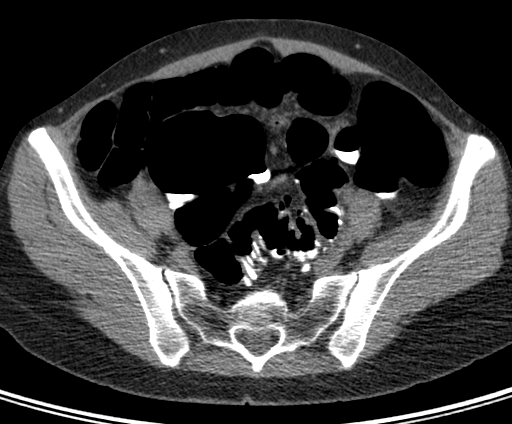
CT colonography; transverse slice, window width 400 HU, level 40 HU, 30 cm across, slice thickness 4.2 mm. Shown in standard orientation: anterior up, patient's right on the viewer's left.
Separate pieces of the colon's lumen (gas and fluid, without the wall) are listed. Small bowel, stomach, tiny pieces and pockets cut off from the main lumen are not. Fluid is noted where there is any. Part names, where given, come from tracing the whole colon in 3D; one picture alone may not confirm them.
In pixels: boxes by their left, top, right and bottom edges, outlines as x,y pairs in turn, points as (x, y).
Patient supine (lying on the back): fluid settles along the posterior wall.
Height: about 5 cm below the top of the iliac crests. Colon lumen: 8 pieces.
Ascending colon, on the patient's right, at (l=150, t=112, r=263, b=207): 4.5 cm wide, 5% of it is fluid, tagged bright, near 740 HU, up to 11 mm deep, fluid at (l=164, t=190, r=193, b=207). Ascending colon, on the patient's right, at outline (240,188,244,188,245,193,232,203,228,218,218,233,204,242,197,244,191,242,178,225,177,212,226,193,233,200): 2.1 cm wide. Sigmoid colon, near the midline, at outline (220,242,225,244,234,263,239,268,237,270,240,274,235,280,228,281,222,279,211,269,201,263,196,257,197,251,211,248): 1.5 cm wide. Sigmoid colon, near the midline, at outline (265,207,269,207,275,211,274,219,278,226,282,225,285,221,285,236,282,241,277,242,274,247,276,255,272,252,273,247,268,241,268,238,262,234,261,229,257,225,249,227,246,231,246,237,249,240,249,250,247,251,244,248,242,249,230,234,237,225,245,225,247,216,255,210): 1.2 cm wide, a trace of fluid. Sigmoid colon, on the patient's left, at (l=296, t=220, r=313, b=254): 0.5 cm wide, about 30% fluid, contrast-tagged, about 460 HU, up to 5 mm deep, fluid at (l=296, t=247, r=313, b=254). Sigmoid colon, on the patient's left, at outline (319,161,323,162,329,168,339,169,343,174,341,183,326,187,322,191,331,197,332,204,330,205,311,203,308,194,303,188,302,179,299,176,299,173,302,173): 1.5 cm wide. Sigmoid colon, on the patient's left, at (l=313, t=210, r=335, b=236): 0.9 cm wide. Transverse colon, on the patient's left, at outline (380,84,408,95,420,106,439,133,445,158,442,172,430,183,414,181,398,169,393,174,392,193,387,196,374,193,355,179,364,155,362,141,356,144,354,162,343,160,336,152,343,133,364,130,362,104,368,91): 4.0 cm wide, fluid fills about 5%, tagged (920 HU), up to 9 mm deep, fluid at (l=336, t=147, r=357, b=162) and (l=373, t=189, r=392, b=196).
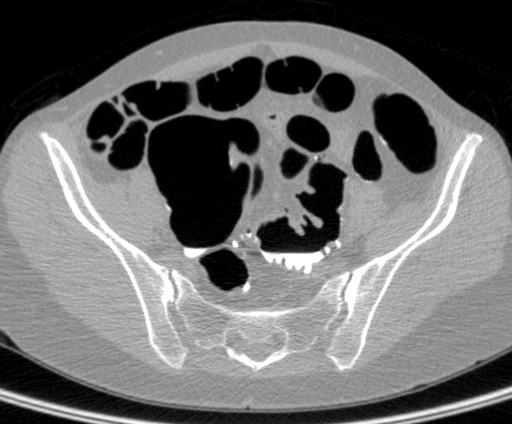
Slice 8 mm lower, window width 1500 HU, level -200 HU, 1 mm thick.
The open lumen of the colon shows in 5 places.
Ascending colon, on the patient's right, at (l=149, t=116, r=257, b=256): 4.5 cm wide, under 5% fluid, tagged bright, near 850 HU, up to 8 mm deep, fluid at (l=183, t=244, r=206, b=256). Sigmoid colon, near the midline, at (l=200, t=250, r=247, b=289): 1.9 cm wide. Sigmoid colon, on the patient's left, at outline (317,163,331,165,345,175,341,179,341,200,335,208,337,235,326,240,322,247,328,247,328,251,306,272,267,260,258,232,282,218,286,218,286,224,300,237,306,234,304,227,308,221,305,217,317,230,323,227,323,219,307,209,297,196,302,193,313,195,317,191,310,183,311,170): 2.1 cm wide, fluid fills about 25%, contrast-tagged, about 880 HU, up to 17 mm deep, fluid at (l=262, t=244, r=328, b=272). Transverse colon, on the patient's left, at (l=353, t=132, r=380, b=178): 1.5 cm wide. Transverse colon, on the patient's left, at (l=374, t=94, r=435, b=171): 2.7 cm wide.
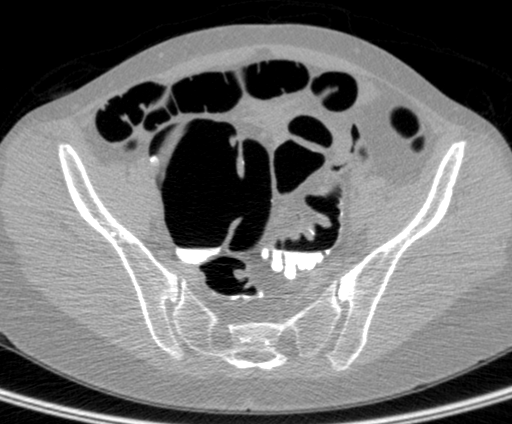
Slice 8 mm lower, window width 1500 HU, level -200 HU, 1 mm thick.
The open lumen of the colon shows in 5 places.
Ascending colon, on the patient's right, at (l=150, t=127, r=169, b=153): 0.5 cm wide. Ascending colon, on the patient's right, at (l=162, t=120, r=270, b=263): 4.6 cm wide, about 5% fluid, tagged bright, near 840 HU, up to 11 mm deep, fluid at (l=176, t=245, r=219, b=263). Sigmoid colon, near the midline, at outline (221,257,233,258,243,264,241,267,243,268,232,268,232,277,237,280,238,283,246,281,240,287,242,291,246,291,250,288,253,288,254,291,239,291,227,294,212,288,211,285,206,282,211,280,207,278,207,273,203,270,206,270,207,268,202,268,201,266,205,266): 1.4 cm wide. Sigmoid colon, on the patient's left, at outline (310,196,335,198,334,206,338,210,338,213,334,215,338,223,335,239,330,246,330,251,311,268,297,268,289,277,282,270,274,268,272,251,278,247,278,244,279,248,284,250,288,240,293,245,301,241,302,237,310,245,321,234,317,233,317,226,330,229,333,225,327,212,320,211,308,203,307,197): 1.7 cm wide, 55% of it is fluid, tagged (1000 HU), up to 20 mm deep, fluid at (l=272, t=243, r=330, b=277). Transverse colon, on the patient's left, at (l=392, t=109, r=417, b=135): 1.2 cm wide.